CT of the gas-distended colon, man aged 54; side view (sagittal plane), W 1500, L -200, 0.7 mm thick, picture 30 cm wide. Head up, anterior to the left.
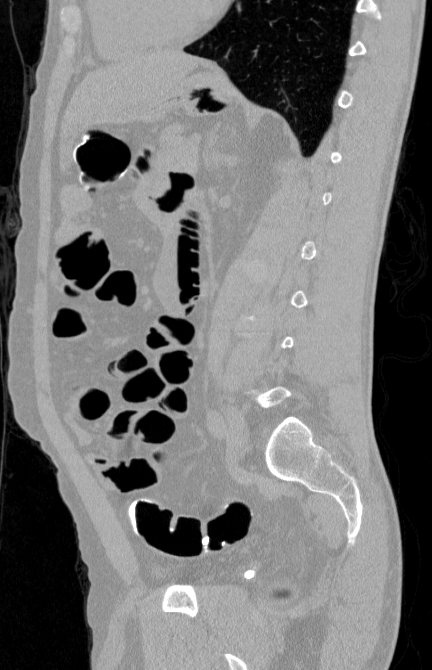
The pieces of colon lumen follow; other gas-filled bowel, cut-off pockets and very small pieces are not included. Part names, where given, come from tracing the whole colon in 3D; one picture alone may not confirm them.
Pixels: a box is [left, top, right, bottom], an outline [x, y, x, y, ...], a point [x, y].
Position: prone (lying on the front), as the fluid layers on the anterior side.
The plane lies 3 cm left of the midline. 3 separate pieces of colon lumen.
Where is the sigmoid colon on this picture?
Outline [134, 501, 155, 505, 160, 512, 168, 510, 171, 513, 168, 523, 170, 533, 177, 528, 180, 517, 198, 521, 201, 536, 200, 552, 194, 555, 177, 555, 149, 546, 149, 542, 132, 527, 129, 507], 2.2 cm wide, about 10% fluid, tagged (1520 HU), fluid at [129, 501, 141, 535]; outline [236, 503, 246, 507, 249, 513, 250, 519, 245, 535, 234, 540, 232, 543, 228, 543, 227, 540, 223, 539, 219, 542, 220, 548, 211, 548, 210, 537, 208, 535, 208, 523, 223, 515, 230, 505], 2.0 cm wide, gas, with bright residue at its wall.
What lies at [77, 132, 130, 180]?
Transverse colon, 2.9 cm wide, gas-filled; some tagged residue lies along the wall.